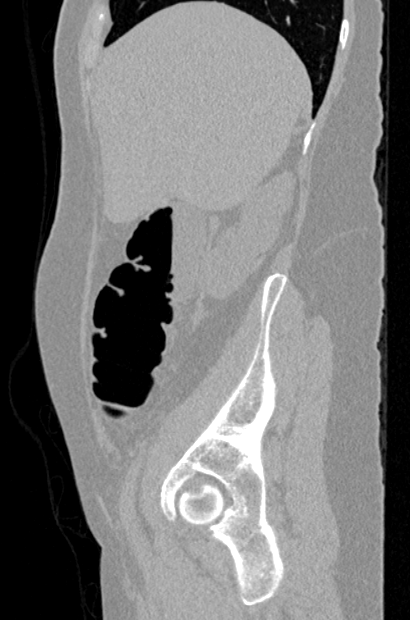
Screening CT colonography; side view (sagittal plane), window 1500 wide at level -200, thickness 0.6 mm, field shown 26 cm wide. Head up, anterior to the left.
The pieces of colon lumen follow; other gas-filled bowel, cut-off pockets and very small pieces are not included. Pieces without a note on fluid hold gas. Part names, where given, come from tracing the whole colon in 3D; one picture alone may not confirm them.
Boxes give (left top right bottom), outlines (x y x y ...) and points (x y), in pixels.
The fluid lies against the posterior wall of the bowel, so the patient is supine (lying on the back).
The plane lies 9 cm right of the midline. One piece of colon lumen.
1. Ascending colon near the cecum: outline (170 205 202 211 207 248 191 263 192 289 164 292 171 319 159 323 164 345 142 403 101 399 93 388 99 381 93 336 108 334 94 323 97 297 105 286 119 297 125 294 109 280 122 264 151 271 149 264 137 263 141 254 129 258 127 245 143 220); 3.8 cm wide; 20% of it is fluid, not tagged, about 20 HU, up to 26 mm deep, fluid at (169 205 209 290).